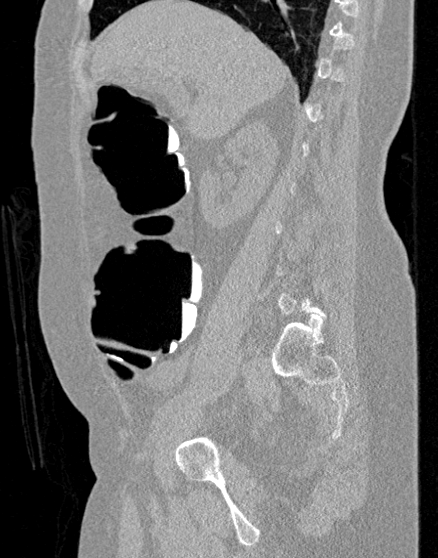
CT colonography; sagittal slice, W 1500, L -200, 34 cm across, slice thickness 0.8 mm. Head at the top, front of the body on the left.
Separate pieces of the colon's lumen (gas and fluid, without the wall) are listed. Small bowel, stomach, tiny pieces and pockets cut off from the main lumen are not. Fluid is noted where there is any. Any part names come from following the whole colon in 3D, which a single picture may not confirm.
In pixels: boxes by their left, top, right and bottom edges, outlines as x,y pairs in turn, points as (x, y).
Patient supine (face up): fluid settles along the back wall.
The plane lies 4 cm right of the midline. The open lumen of the colon shows in 5 places.
Right colic (hepatic) flexure running into the ascending colon at outline (103,86,121,88,140,98,153,108,155,119,173,128,189,181,189,190,174,203,140,214,132,214,121,206,116,187,93,158,93,149,100,151,104,147,88,140,93,125,110,122,118,113,95,118,98,91): 6.0 cm wide, 5% of it is fluid, contrast-tagged, about 1050 HU, fluid at outline (167,125,170,125,173,128,178,137,177,151,182,156,185,168,188,171,189,190,187,191,184,187,184,173,178,168,177,157,172,152,166,152,168,140). Cecum-ascending junction at (l=91, t=240, r=201, b=352): 7.3 cm wide, about 10% fluid, contrast-tagged, about 1010 HU, fluid at (l=179, t=261, r=201, b=339) and (l=168, t=342, r=176, b=351). Cecum at outline (98,346,104,347,105,349,111,348,120,351,129,351,130,353,136,353,149,358,153,357,154,359,149,363,147,367,140,368,119,355,102,351): 1.0 cm wide, almost all gas. Cecum at (l=108, t=359, r=132, b=379): 0.9 cm wide, gas, with bright residue at its wall. Ascending colon at (l=134, t=216, r=172, b=234): 1.4 cm wide.